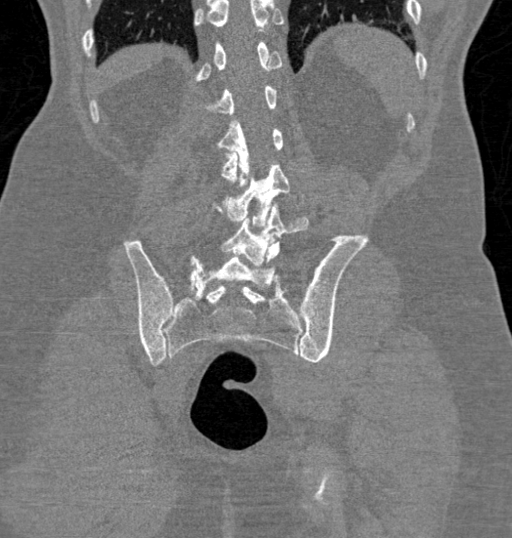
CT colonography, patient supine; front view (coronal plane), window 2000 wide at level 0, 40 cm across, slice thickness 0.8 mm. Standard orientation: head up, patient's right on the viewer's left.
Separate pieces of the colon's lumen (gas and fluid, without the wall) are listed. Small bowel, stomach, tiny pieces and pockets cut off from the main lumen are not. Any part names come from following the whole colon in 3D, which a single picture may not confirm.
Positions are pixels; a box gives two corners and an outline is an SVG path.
One piece of colon lumen.
1. Rectum near the sigmoid colon: x1=191 y1=353 x2=266 y2=449; 4.5 cm wide; no fluid.